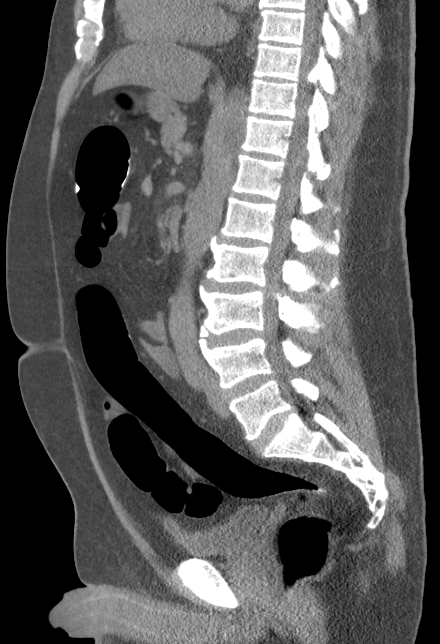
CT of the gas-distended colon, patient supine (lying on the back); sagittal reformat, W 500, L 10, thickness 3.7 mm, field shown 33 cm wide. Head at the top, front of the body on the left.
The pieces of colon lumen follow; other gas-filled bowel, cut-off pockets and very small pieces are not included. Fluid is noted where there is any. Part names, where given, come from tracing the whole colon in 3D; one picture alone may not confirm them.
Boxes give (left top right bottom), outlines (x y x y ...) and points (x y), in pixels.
The plane lies in the midline. 5 separate pieces of colon lumen.
1. Transverse colon: (77 128 130 209); 3.7 cm wide; a little fluid, up to 4 mm deep, fluid at (126 159 130 170).
2. Sigmoid colon near the rectum: outline (90 287 100 288 109 296 135 361 198 430 253 466 298 479 314 488 301 485 255 496 229 492 199 472 149 423 116 398 97 377 85 352 78 296); 3.4 cm wide.
3. Sigmoid colon: outline (123 416 132 417 147 436 157 458 164 465 164 473 171 473 185 485 179 510 163 506 153 494 153 487 149 490 141 488 117 459 109 432 111 424); 2.8 cm wide.
4. Sigmoid colon: (187 484 219 515); 1.8 cm wide.
5. Rectum: (281 520 327 579); 3.2 cm wide.